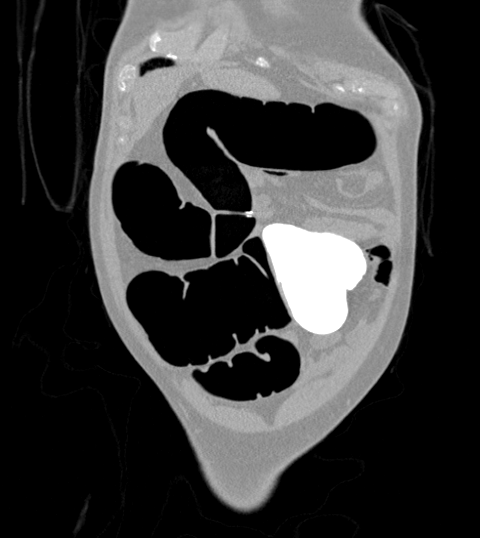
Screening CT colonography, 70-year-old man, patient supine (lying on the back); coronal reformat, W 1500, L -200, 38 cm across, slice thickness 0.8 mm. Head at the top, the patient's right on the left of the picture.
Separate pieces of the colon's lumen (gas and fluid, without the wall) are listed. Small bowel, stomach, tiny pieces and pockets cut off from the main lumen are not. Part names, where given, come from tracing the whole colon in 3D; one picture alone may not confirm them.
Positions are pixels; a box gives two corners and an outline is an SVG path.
The open lumen of the colon shows in 6 places.
1. Colon, on the patient's right: x1=112 y1=162 x2=210 y2=259; 5.0 cm wide; filled with gas.
2. Colon, on the patient's right: outline M256 237L290 320L278 328L265 325L264 331L257 327L245 342H240L233 332L234 345L228 352L215 358L209 354L202 364L174 365L165 360L129 307V284L142 273L162 272L182 282L184 299L190 284L184 278L186 274L208 270L230 259L237 265L242 255L268 279L262 265L243 251V245Z; 5.4 cm wide; gas-filled; some tagged residue lies along the wall.
3. Colon, across the midline: outline M201 90L259 100L263 106L269 101L286 106L304 105L313 114L315 107L322 104L354 111L371 127L374 149L361 161L327 169L256 166L233 156L216 131L207 125L206 134L236 165L250 195L249 210L253 213H227L229 209L212 206L174 164L165 147L163 129L171 111L184 95Z; 5.0 cm wide; a trace of fluid.
4. Colon, across the midline: outline M265 336L287 341L297 351L298 374L288 386L278 391L272 389L267 396L258 391L254 399L234 400L211 393L194 377L195 370L206 373L218 362L231 368L232 359L242 353L269 362L270 355L259 352L256 347L258 340Z; 3.0 cm wide; filled with gas.
5. Colon, near the midline: x1=216 y1=214 x2=254 y2=257; 2.4 cm wide; gas only.
6. Colon, on the patient's left: x1=262 y1=225 x2=365 y2=332; 5.6 cm wide; fluid-filled, almost no gas, tagged bright, near 1000 HU.